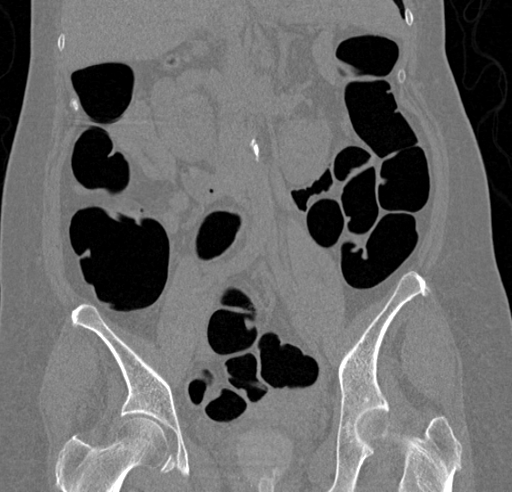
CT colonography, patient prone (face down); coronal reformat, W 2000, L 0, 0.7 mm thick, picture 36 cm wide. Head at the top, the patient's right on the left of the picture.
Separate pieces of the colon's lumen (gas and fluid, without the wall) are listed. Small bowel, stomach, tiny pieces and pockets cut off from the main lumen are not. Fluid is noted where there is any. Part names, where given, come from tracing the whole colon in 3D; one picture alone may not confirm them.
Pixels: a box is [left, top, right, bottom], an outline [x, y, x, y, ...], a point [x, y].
11 separate pieces of colon lumen.
1. Cecum near the ascending colon, on the patient's right: [70, 207, 168, 310]; 5.5 cm wide.
2. Right colic (hepatic) flexure, on the patient's right: [72, 63, 133, 122]; 3.7 cm wide.
3. Transverse colon, on the patient's right: [72, 128, 128, 191]; 2.6 cm wide.
4. Sigmoid colon, near the midline: [197, 212, 239, 259]; 2.4 cm wide.
5. Upper rectum or lowest sigmoid colon, near the midline: [208, 310, 255, 353]; 2.7 cm wide.
6. Upper rectum or lowest sigmoid colon, near the midline: outline [233, 289, 237, 290, 247, 298, 249, 303, 246, 308, 245, 306, 231, 305, 223, 302, 223, 297, 228, 293, 229, 290]; 1.1 cm wide.
7. Rectum, near the midline: [233, 423, 298, 478]; 3.1 cm wide; filled with fluid, about 140 HU.
8. Sigmoid colon, on the patient's left: [259, 334, 317, 386]; 2.7 cm wide.
9. Splenic flexure, on the patient's left: [336, 35, 397, 75]; 2.6 cm wide.
10. Descending colon, on the patient's left: outline [387, 214, 411, 215, 416, 242, 406, 258, 378, 283, 369, 287, 352, 286, 342, 271, 342, 246, 353, 244, 349, 251, 356, 253, 361, 249, 360, 258, 367, 260, 367, 241]; 3.0 cm wide.
11. Descending colon, on the patient's left: outline [375, 81, 389, 85, 385, 92, 393, 97, 393, 112, 403, 117, 416, 139, 411, 146, 420, 148, 425, 158, 427, 198, 415, 211, 389, 210, 380, 204, 379, 186, 387, 181, 381, 176, 382, 165, 401, 150, 379, 156, 359, 136, 351, 121, 345, 99, 348, 84]; 3.1 cm wide.